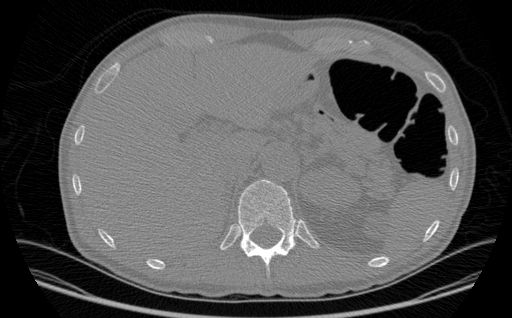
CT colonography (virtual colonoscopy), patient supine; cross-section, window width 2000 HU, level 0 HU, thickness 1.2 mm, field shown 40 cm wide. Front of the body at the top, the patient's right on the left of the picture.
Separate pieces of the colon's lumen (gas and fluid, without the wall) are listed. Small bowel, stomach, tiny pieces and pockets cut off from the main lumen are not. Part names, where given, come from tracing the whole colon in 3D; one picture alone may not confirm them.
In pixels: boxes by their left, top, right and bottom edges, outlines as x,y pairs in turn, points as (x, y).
Level: about 16 cm above the iliac crests. The open lumen of the colon shows in 2 places.
Splenic flexure running into the transverse colon, on the patient's left, at outline (346,59,391,68,389,78,392,81,397,73,402,73,413,82,416,100,390,140,385,141,378,135,388,124,386,121,369,130,359,123,364,113,356,112,351,119,341,110,329,71,336,61): 3.9 cm wide, gas-filled, no fluid. Descending colon running into the splenic flexure, on the patient's left, at outline (427,94,438,100,441,106,436,109,444,116,446,153,439,158,444,159,445,165,438,168,442,172,435,176,407,171,394,150,398,140,406,136,403,132,405,129,415,123,415,119,411,118): 3.2 cm wide, filled with gas.